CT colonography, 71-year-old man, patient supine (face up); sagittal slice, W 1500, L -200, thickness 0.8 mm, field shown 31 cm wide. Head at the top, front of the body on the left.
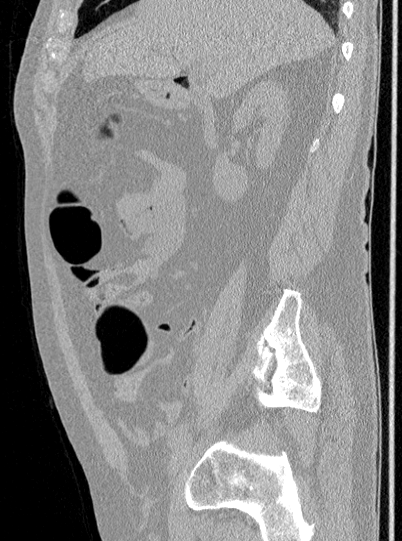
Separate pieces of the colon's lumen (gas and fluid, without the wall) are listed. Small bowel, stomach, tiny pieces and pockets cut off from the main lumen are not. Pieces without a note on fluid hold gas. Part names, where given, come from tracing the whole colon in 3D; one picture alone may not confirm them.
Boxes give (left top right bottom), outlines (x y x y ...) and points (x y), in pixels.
The plane lies 6 cm right of the midline. 3 separate pieces of colon lumen.
Transverse colon at (50 207 100 263): 3.6 cm wide. Transverse colon at (58 192 76 202): 0.8 cm wide. Cecum at (96 306 146 373): 3.6 cm wide.